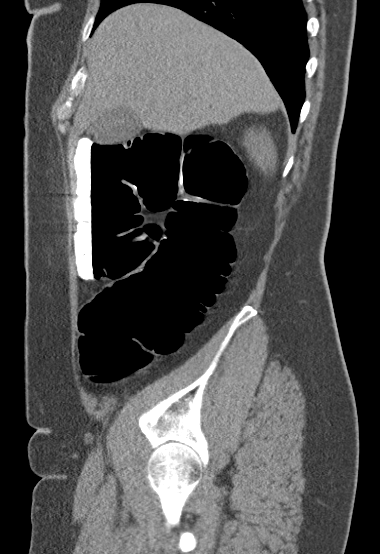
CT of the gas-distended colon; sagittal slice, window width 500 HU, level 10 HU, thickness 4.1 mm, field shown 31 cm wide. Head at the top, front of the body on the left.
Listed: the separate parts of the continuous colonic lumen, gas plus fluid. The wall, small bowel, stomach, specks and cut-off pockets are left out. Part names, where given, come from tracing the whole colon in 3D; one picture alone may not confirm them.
Boxes give (left top right bottom), outlines (x y x y ...) and points (x y), in pixels.
Position: prone (face down), as the fluid layers on the anterior side.
The plane lies 9 cm right of the midline. The open lumen of the colon shows in 5 places.
Transverse colon at (74 135 178 279): 4.7 cm wide, 20% of it is fluid, contrast-tagged, about 770 HU, up to 19 mm deep, fluid at (74 142 96 279). Stretch from the ascending colon to the cecum at outline (178 201 234 211 229 228 218 228 219 233 231 238 234 249 232 260 226 262 227 274 218 274 225 280 220 291 210 293 210 304 196 301 204 310 197 309 201 318 188 331 177 322 172 325 182 338 171 351 158 352 131 335 129 339 150 356 149 361 123 375 105 379 99 378 106 376 101 373 86 373 79 346 80 337 87 335 80 330 81 311 117 282 143 272 162 242 171 236 166 224 170 213 181 213 173 206): 5.3 cm wide, gas-filled, no fluid. Transverse colon at (146 226 158 238): 0.8 cm wide, no fluid. Transverse colon at (168 135 180 152): 0.6 cm wide, gas only. Right colic (hepatic) flexure at (179 136 246 203): 4.4 cm wide, gas-filled; some tagged residue lies along the wall.